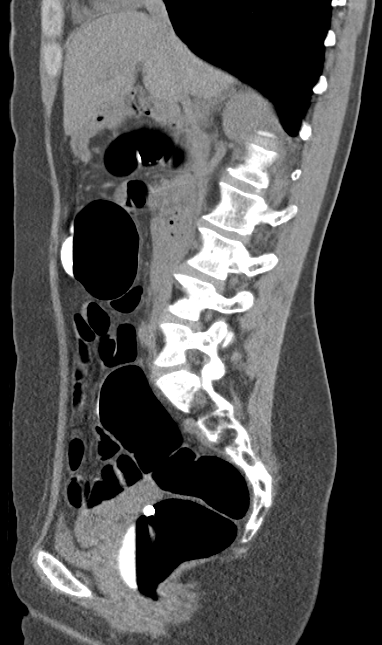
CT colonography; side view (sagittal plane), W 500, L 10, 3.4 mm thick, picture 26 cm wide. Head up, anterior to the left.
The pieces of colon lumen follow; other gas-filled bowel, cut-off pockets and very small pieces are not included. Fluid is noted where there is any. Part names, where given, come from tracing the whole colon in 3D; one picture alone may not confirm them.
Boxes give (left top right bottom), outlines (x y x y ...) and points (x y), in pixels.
Patient prone (lying on the front): fluid settles along the front wall.
The plane lies 2 cm right of the midline. 5 separate pieces of colon lumen.
Transverse colon at (61 201 137 298): 4.8 cm wide, fluid fills about 10%, tagged bright, near 690 HU, up to 10 mm deep, fluid at (61 228 75 275). Sigmoid colon near the rectum at outline (128 366 141 371 148 389 178 432 179 444 146 472 136 452 129 450 96 412 108 377): 3.8 cm wide, a trace of fluid. Transverse colon running into the hepatic flexure at outline (142 133 143 135 156 136 164 140 166 146 160 155 143 161 140 151 135 145 133 147 135 163 132 168 124 173 111 170 107 163 107 157 112 146 122 138 141 135): 1.8 cm wide, gas-filled; some tagged residue lies along the wall. Rectum at outline (167 500 187 501 209 510 233 524 234 536 214 553 178 562 155 583 151 595 141 589 139 582 131 584 124 580 119 555 125 536 131 527 139 529 142 517 147 541 156 548 157 526 149 517 155 519 156 506): 3.8 cm wide, fluid fills about 15%, contrast-tagged, about 460 HU, up to 14 mm deep, fluid at (119 527 138 584). Upper rectum or lowest sigmoid colon at outline (181 450 192 453 193 464 204 457 215 458 224 461 239 474 247 494 246 508 241 515 235 518 212 506 200 495 175 492 159 484 154 478 155 472): 2.9 cm wide.